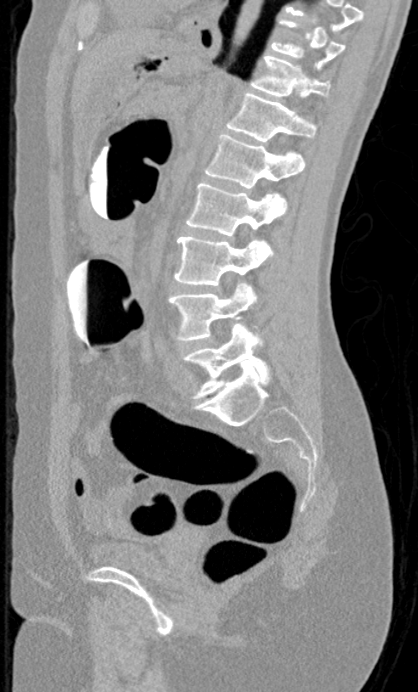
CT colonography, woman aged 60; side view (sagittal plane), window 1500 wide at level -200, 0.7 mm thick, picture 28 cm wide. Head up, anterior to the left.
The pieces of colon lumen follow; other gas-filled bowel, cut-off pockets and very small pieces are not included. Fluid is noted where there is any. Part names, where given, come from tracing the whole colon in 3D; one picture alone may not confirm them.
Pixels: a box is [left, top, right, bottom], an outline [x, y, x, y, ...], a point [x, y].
Position: prone, as the fluid layers on the anterior side.
The plane lies 2 cm left of the midline. The open lumen of the colon shows in 5 places.
1. Colon: [67, 260, 142, 343]; 3.8 cm wide; 30% of it is fluid, contrast-tagged, about 620 HU, up to 16 mm deep, fluid at [67, 260, 90, 343].
2. Colon: [90, 119, 170, 219]; 3.6 cm wide; fluid fills about 20%, tagged (780 HU), up to 14 mm deep, fluid at [90, 144, 111, 218].
3. Colon: outline [133, 403, 145, 405, 181, 426, 217, 435, 253, 456, 255, 467, 236, 481, 202, 484, 143, 470, 115, 445, 111, 430, 115, 413]; 3.6 cm wide.
4. Colon: outline [223, 541, 237, 541, 262, 548, 265, 555, 244, 571, 217, 582, 205, 571, 204, 564, 207, 553, 211, 548]; 2.3 cm wide.
5. Colon: [228, 472, 295, 543]; 3.8 cm wide.